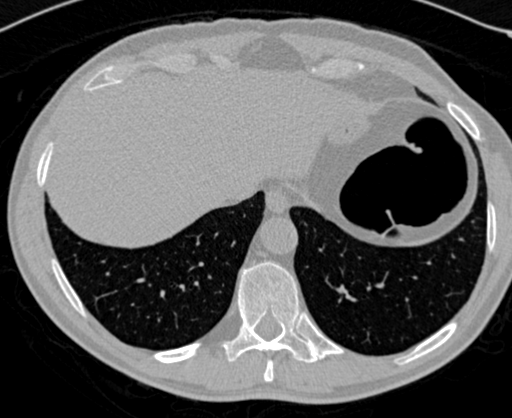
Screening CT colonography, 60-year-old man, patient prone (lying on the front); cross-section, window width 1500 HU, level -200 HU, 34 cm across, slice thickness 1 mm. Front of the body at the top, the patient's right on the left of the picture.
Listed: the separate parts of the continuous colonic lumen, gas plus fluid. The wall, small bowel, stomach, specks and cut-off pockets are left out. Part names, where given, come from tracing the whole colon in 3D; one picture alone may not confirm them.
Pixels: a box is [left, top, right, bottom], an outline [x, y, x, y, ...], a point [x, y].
Height: about 21 cm above the iliac crests. The open lumen of the colon shows in one place.
1. Left colic (splenic) flexure, on the patient's left: outline [424, 118, 440, 121, 461, 148, 466, 170, 461, 198, 448, 211, 422, 225, 396, 223, 389, 208, 384, 212, 391, 224, 381, 232, 351, 221, 340, 203, 346, 182, 364, 160, 386, 148, 400, 146, 421, 154, 422, 147, 408, 141, 406, 132]; 4.5 cm wide; gas only.
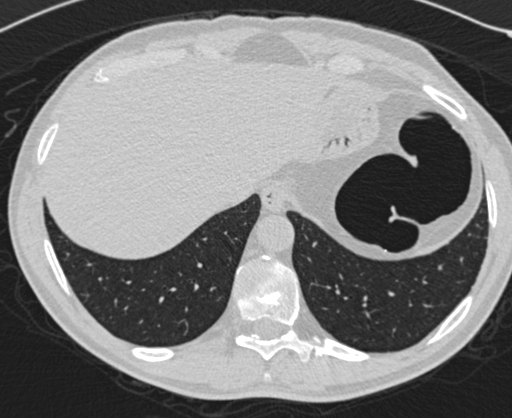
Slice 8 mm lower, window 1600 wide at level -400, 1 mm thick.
One piece of colon lumen.
1. Descending colon running into the left colic (splenic) flexure, on the patient's left: outline [425, 113, 442, 117, 467, 147, 468, 189, 454, 210, 426, 223, 400, 215, 392, 204, 387, 221, 414, 225, 417, 237, 409, 247, 390, 251, 348, 231, 337, 217, 336, 198, 354, 172, 374, 157, 392, 154, 416, 168, 417, 156, 405, 150, 399, 136, 407, 120, 432, 117]; 3.7 cm wide; no fluid.
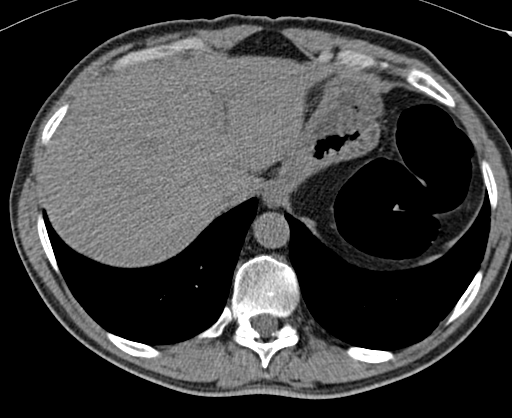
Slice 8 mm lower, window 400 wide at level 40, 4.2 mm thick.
The open lumen of the colon shows in one place.
1. Descending colon running into the left colic (splenic) flexure, on the patient's left: outline [426, 107, 444, 113, 470, 144, 470, 153, 457, 142, 451, 146, 469, 164, 464, 195, 447, 209, 429, 210, 419, 203, 404, 207, 394, 202, 389, 209, 392, 213, 429, 217, 435, 226, 432, 237, 418, 252, 402, 257, 366, 251, 341, 233, 336, 218, 337, 199, 359, 171, 377, 160, 385, 160, 398, 170, 401, 167, 425, 191, 432, 192, 428, 180, 404, 159, 397, 136, 401, 116]; 3.7 cm wide; filled with gas.